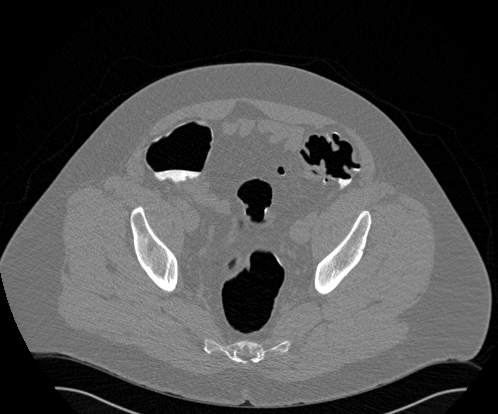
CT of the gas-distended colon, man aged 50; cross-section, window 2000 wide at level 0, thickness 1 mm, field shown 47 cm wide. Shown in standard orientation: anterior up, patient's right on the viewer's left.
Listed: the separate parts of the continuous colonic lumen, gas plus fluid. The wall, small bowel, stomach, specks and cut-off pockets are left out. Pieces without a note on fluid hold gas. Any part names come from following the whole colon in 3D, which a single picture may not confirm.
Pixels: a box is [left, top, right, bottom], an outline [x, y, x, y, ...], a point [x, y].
The fluid lies against the back wall of the bowel, so the patient is supine (face up).
Height: about 11 cm below the iliac crests. The open lumen of the colon shows in 4 places.
1. Loop of colon, on the patient's right: [146, 122, 211, 181]; 4.3 cm wide; about 15% fluid, tagged bright, near 850 HU, up to 12 mm deep, fluid at [154, 169, 199, 181].
2. Loop of colon, near the midline: [222, 252, 283, 332]; 4.6 cm wide; gas-filled; some tagged residue lies along the wall.
3. Loop of colon, near the midline: [238, 179, 271, 221]; 2.6 cm wide; gas-filled; some tagged residue lies along the wall.
4. Loop of colon, on the patient's left: outline [333, 134, 338, 137, 338, 141, 344, 141, 350, 145, 350, 160, 359, 166, 350, 166, 349, 168, 346, 164, 342, 165, 343, 171, 349, 177, 343, 178, 327, 173, 326, 162, 323, 158, 319, 160, 318, 164, 311, 164, 300, 152, 302, 150, 310, 157, 310, 150, 306, 146, 306, 143, 314, 135, 318, 138, 323, 137, 327, 143, 330, 143, 331, 150, 333, 152, 337, 151, 340, 146, 335, 142]; 1.8 cm wide; gas, with bright residue at its wall.
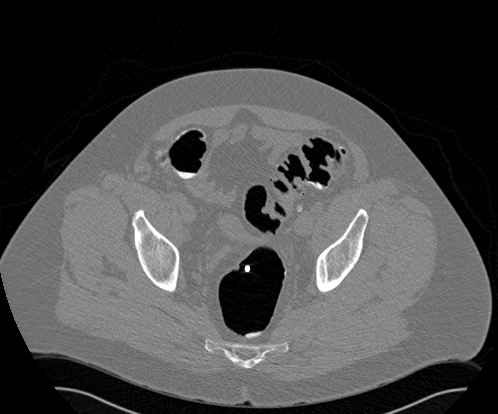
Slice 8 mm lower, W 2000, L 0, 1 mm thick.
The open lumen of the colon shows in 6 places.
1. Loop of colon, on the patient's right: [169, 130, 205, 178]; 2.7 cm wide; about 10% fluid, tagged bright, near 890 HU, up to 10 mm deep, fluid at [175, 168, 195, 178].
2. Loop of colon, near the midline: [219, 248, 284, 334]; 5.2 cm wide; gas-filled; some tagged residue lies along the wall.
3. Loop of colon, near the midline: outline [255, 186, 263, 187, 265, 192, 265, 201, 260, 208, 260, 212, 264, 215, 267, 214, 268, 217, 273, 221, 279, 221, 274, 233, 269, 229, 264, 231, 261, 230, 252, 224, 246, 217, 245, 202, 247, 194, 248, 191]; 1.8 cm wide.
4. Loop of colon, on the patient's left: [274, 181, 287, 191]; 0.6 cm wide.
5. Loop of colon, on the patient's left: outline [289, 155, 293, 155, 298, 158, 304, 171, 303, 179, 299, 175, 294, 175, 292, 179, 289, 181, 284, 172, 278, 169, 278, 167, 280, 166, 285, 171, 289, 170, 288, 166, 284, 162, 287, 164, 290, 163, 288, 158]; 1.3 cm wide.
6. Loop of colon, on the patient's left: outline [317, 138, 329, 143, 334, 152, 332, 157, 327, 153, 324, 156, 326, 165, 321, 163, 318, 165, 318, 167, 325, 171, 329, 176, 324, 187, 320, 189, 305, 182, 310, 178, 309, 175, 312, 168, 310, 160, 306, 157, 302, 148, 304, 145, 311, 149, 313, 148, 314, 145, 310, 139, 314, 140]; 1.6 cm wide; 10% of it is fluid, tagged bright, near 590 HU, up to 9 mm deep, fluid at [305, 180, 324, 189].
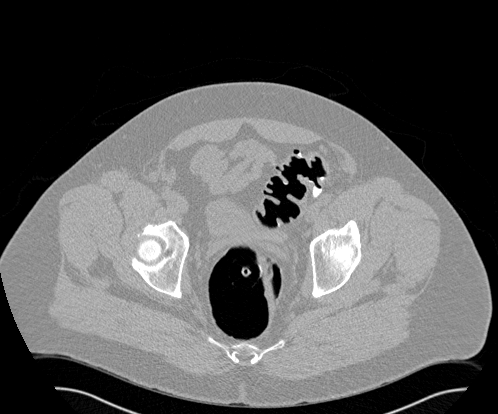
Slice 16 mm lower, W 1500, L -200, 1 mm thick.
The open lumen of the colon shows in 3 places.
1. Rectum, near the midline: [209, 248, 267, 338]; 5.0 cm wide.
2. Loop of colon, on the patient's left: outline [292, 157, 304, 159, 310, 169, 315, 157, 320, 160, 324, 173, 315, 177, 320, 187, 307, 175, 297, 173, 296, 179, 305, 191, 300, 198, 289, 192, 285, 197, 297, 206, 298, 214, 290, 215, 288, 221, 277, 216, 276, 225, 270, 226, 261, 221, 258, 213, 265, 216, 265, 199, 277, 206, 281, 201, 264, 191, 273, 192, 267, 185, 272, 185, 271, 178, 276, 176, 284, 185, 289, 183, 282, 171, 284, 165, 291, 166]; 1.5 cm wide; gas, with bright residue at its wall.
3. Loop of colon: [273, 265, 280, 295]; 0.7 cm wide.